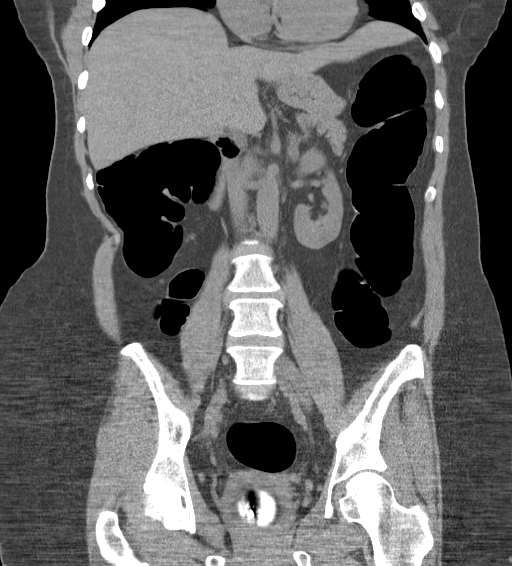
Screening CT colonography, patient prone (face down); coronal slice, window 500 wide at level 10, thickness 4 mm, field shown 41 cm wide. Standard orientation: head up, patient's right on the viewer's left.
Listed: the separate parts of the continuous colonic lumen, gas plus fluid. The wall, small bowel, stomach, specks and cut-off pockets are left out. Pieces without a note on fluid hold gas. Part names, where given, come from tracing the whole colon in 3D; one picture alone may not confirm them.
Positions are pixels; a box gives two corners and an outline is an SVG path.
6 separate pieces of colon lumen.
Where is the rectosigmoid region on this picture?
Near the midline, x1=229 y1=424 x2=294 y2=471, 3.6 cm wide.
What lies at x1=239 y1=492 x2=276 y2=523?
Rectum, 2.5 cm wide, filled with fluid, contrast-tagged, about 600 HU.
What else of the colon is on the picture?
Stretch from the hepatic flexure to the upper cecum or lowest ascending colon, on the patient's right, outline M184 140L201 141L207 159V143L212 145L218 162L207 193L200 200L193 197L195 186L191 183L186 201L172 194L167 186L160 190L169 201L182 207L183 215L171 219L161 213L158 218L171 226L172 234L178 228L181 234L168 264L154 274H141L126 260V232L107 210L99 191L105 185L98 182L97 175L131 155L135 161L151 147H171Z, 4.5 cm wide.
Descending colon, on the patient's left, x1=333 y1=274 x2=387 y2=345, 3.2 cm wide.
Transverse colon, on the patient's left, outline M420 109L425 132L414 165L402 182L385 184L405 189L411 204L409 270L394 280L391 292H380L361 267V255L351 238L352 226L362 212L353 201L348 162L359 139L372 130H380L390 120Z, 4.6 cm wide.
Splenic flexure, on the patient's left, x1=353 y1=58 x2=424 y2=125, 3.9 cm wide.